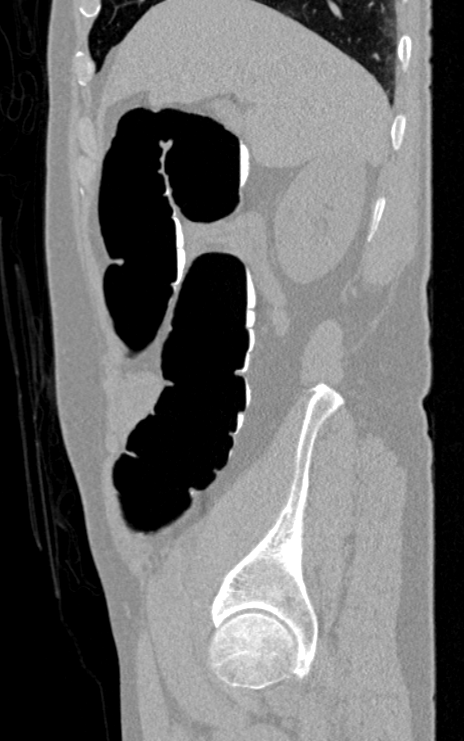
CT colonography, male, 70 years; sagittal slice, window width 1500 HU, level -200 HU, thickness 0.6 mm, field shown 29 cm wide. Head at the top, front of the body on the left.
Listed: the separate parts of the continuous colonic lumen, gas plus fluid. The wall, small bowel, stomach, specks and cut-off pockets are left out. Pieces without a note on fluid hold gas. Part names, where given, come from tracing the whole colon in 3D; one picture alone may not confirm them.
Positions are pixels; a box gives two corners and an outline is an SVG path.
Patient supine (lying on the back): fluid settles along the posterior wall.
The plane lies 8 cm right of the midline. Colon lumen: 2 pieces.
Colon at outline M137 108L153 113L173 109L212 119L247 149L248 174L237 189L238 202L227 215L211 221L190 220L175 202L165 171L166 154L174 140H158L161 153L156 171L163 177L162 195L180 225L184 262L154 337L141 350L133 351L116 332L105 298L107 268L121 266L125 261L122 257H111L107 251L99 219V194L104 159L118 123L124 114Z: 4.9 cm wide, about 5% fluid, tagged bright, near 940 HU, fluid at x1=239 y1=140 x2=248 y2=186 and x1=171 y1=216 x2=184 y2=288. Colon at outline M206 253L237 258L250 276L254 290V342L247 370L233 371L235 376L247 378L250 401L236 412L243 415L236 443L228 449L225 464L212 469V481L204 488L190 486L186 509L154 531H143L130 526L125 518L114 484V467L122 455L138 457L126 448L129 435L140 421L156 414L154 408L164 388L174 386L172 380L164 378L162 351L173 329L183 281L195 259Z: 5.2 cm wide, 5% of it is fluid, tagged (730 HU), fluid at x1=235 y1=272 x2=254 y2=371, x1=244 y1=379 x2=250 y2=407 and x1=230 y1=414 x2=243 y2=439.